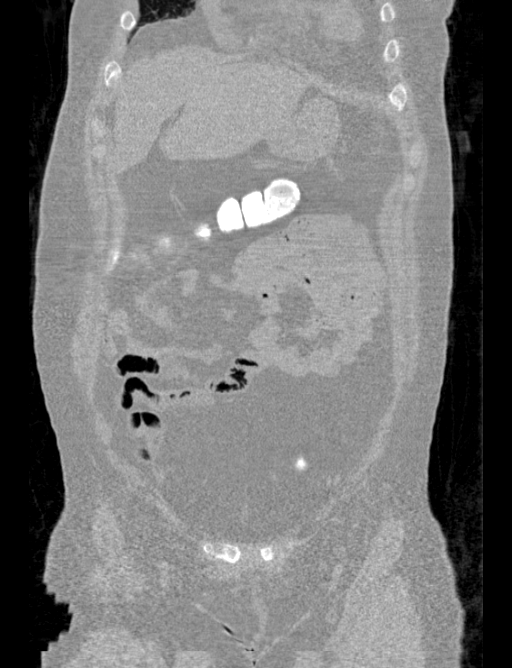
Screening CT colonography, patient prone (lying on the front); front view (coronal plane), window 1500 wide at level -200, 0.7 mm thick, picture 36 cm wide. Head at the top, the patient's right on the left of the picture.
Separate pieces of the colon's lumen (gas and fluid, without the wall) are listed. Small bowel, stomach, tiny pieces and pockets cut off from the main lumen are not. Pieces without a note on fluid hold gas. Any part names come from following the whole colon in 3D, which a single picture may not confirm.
In pixels: boxes by their left, top, right and bottom edges, outlines as x,y pairs in turn, points as (x, y).
Colon lumen: 2 pieces.
1. Transverse colon, on the patient's right: (l=196, t=226, r=209, b=236); 0.7 cm wide; filled with fluid, tagged bright, near 660 HU.
2. Transverse colon, near the midline: outline (276,180,290,181,300,191,293,209,266,224,228,231,220,228,217,212,226,199,241,199,251,192,263,191); 2.5 cm wide; fluid-filled, almost no gas, tagged (850 HU).